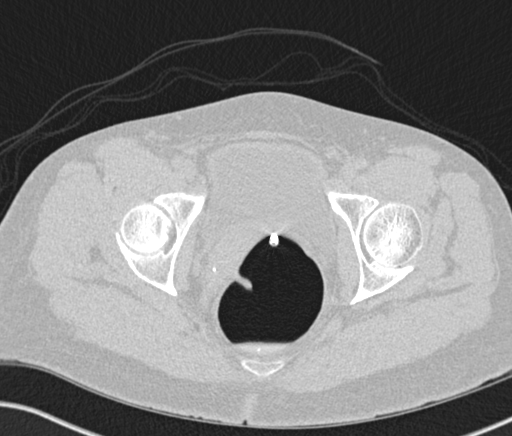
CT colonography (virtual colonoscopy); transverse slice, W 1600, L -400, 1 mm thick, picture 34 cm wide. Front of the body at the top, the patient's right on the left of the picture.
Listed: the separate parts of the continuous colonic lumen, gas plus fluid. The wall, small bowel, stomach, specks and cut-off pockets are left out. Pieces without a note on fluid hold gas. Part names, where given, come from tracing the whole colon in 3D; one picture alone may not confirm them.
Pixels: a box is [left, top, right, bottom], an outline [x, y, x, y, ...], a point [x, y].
The fluid lies against the posterior wall of the bowel, so the patient is supine (lying on the back).
Level: about 13 cm below the iliac crests. The open lumen of the colon shows in one place.
| Part | Side | Place | Width | Content |
| --- | --- | --- | --- | --- |
| rectum | near the midline | [219, 236, 322, 356] | 4.7 cm | fluid fills about 10%, untagged (80 HU), up to 11 mm deep, fluid at [230, 340, 292, 356] |
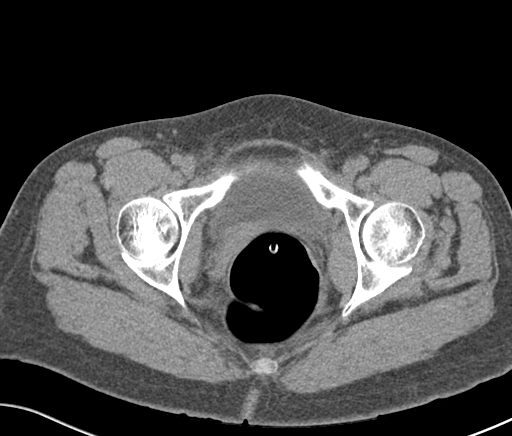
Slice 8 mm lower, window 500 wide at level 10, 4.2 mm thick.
One piece of colon lumen.
| Part | Side | Place | Width |
| --- | --- | --- | --- |
| rectum | near the midline | [230, 235, 316, 340] | 4.6 cm |
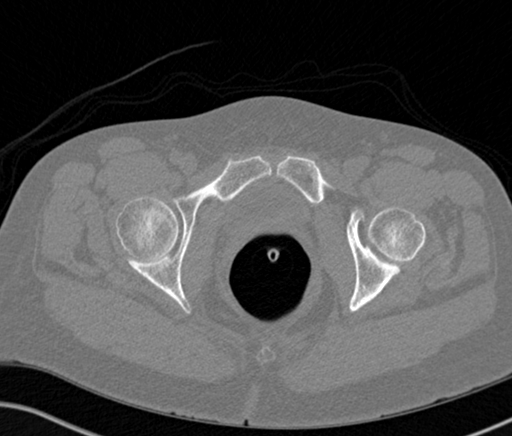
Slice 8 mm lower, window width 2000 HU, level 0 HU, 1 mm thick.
The open lumen of the colon shows in one place.
| Part | Side | Place | Width |
| --- | --- | --- | --- |
| rectum | near the midline | [230, 235, 309, 319] | 5.0 cm |